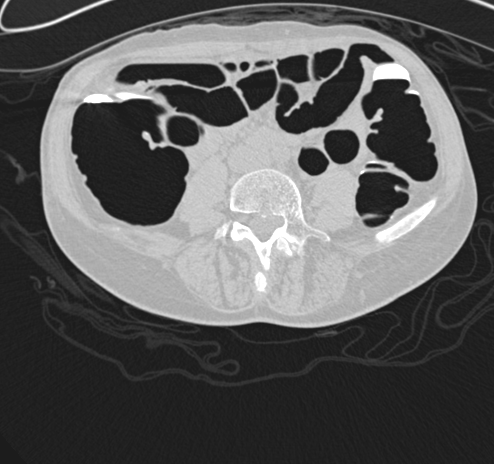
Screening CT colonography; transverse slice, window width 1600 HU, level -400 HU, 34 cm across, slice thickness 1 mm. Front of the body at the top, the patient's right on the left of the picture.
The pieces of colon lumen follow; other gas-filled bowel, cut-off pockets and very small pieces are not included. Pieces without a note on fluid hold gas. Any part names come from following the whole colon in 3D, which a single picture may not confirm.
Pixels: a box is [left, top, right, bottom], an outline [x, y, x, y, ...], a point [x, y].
The fluid lies against the anterior wall of the bowel, so the patient is prone.
Height: at the iliac crests. Colon lumen: 4 pieces.
1. Ascending colon near the cecum, on the patient's right: [72, 92, 187, 224]; 5.2 cm wide; 5% of it is fluid, tagged bright, near 970 HU, up to 8 mm deep, fluid at [83, 92, 142, 103].
2. Transverse colon, on the patient's right: [168, 117, 198, 145]; 1.9 cm wide.
3. Descending colon near the sigmoid colon, on the patient's left: [356, 172, 407, 226]; 2.5 cm wide.
4. Transverse colon, on the patient's left: outline [385, 64, 397, 64, 407, 71, 408, 86, 403, 92, 419, 99, 429, 128, 426, 142, 433, 144, 436, 160, 435, 172, 426, 180, 417, 180, 393, 161, 379, 158, 367, 144, 368, 136, 379, 132, 371, 125, 383, 119, 384, 110, 378, 107, 368, 118, 362, 101, 372, 90, 376, 67]; 3.4 cm wide; about 10% fluid, tagged bright, near 1150 HU, up to 12 mm deep, fluid at [373, 64, 408, 81].